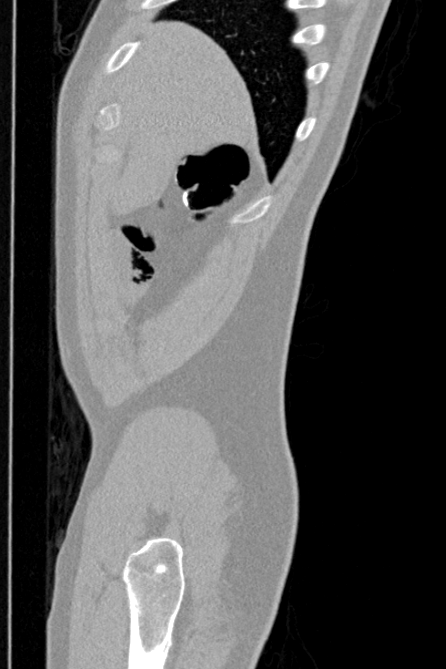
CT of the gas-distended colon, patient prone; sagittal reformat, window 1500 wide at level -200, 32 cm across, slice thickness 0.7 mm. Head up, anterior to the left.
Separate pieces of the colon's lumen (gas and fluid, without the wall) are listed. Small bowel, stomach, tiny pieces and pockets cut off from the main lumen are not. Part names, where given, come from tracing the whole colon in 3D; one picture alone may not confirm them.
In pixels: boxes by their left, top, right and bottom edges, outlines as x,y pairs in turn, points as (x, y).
The plane lies 13 cm right of the midline. The open lumen of the colon shows in one place.
1. Right colic (hepatic) flexure running into the ascending colon: (l=177, t=145, r=248, b=208); 2.9 cm wide; gas, with bright residue at its wall.